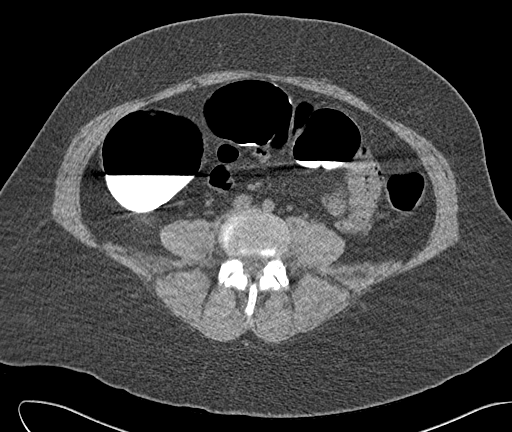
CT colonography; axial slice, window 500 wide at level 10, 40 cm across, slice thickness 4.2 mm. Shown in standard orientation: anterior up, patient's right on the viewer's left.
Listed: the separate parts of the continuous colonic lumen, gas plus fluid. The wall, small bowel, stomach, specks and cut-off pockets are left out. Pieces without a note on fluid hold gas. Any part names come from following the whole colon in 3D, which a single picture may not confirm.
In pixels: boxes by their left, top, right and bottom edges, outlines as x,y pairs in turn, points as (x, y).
Position: supine (face up), as the fluid layers on the posterior side.
The slice lies at the iliac crests. 5 separate pieces of colon lumen.
| Part | Side | Place | Width | Content |
| --- | --- | --- | --- | --- |
| ascending colon | on the patient's right | (l=103, t=112, r=201, b=211) | 6.6 cm | 30% of it is fluid, tagged bright, near 850 HU, up to 31 mm deep, fluid at (l=107, t=172, r=192, b=211) |
| transverse colon | near the midline | (l=208, t=81, r=290, b=143) | 4.7 cm | gas-filled; some tagged residue lies along the wall |
| transverse colon | on the patient's left | (l=294, t=109, r=358, b=167) | 4.1 cm | about 10% fluid, tagged bright, near 860 HU, up to 7 mm deep, fluid at (l=298, t=159, r=344, b=167) |
| transverse colon | on the patient's left | (l=295, t=105, r=309, b=125) | 0.9 cm | gas |
| descending colon near the sigmoid colon | on the patient's left | (l=388, t=174, r=422, b=209) | 2.2 cm | gas |
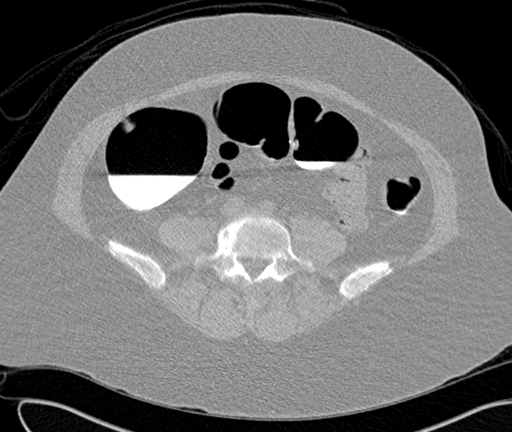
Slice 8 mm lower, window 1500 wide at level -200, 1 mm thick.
4 separate pieces of colon lumen.
| Part | Side | Place | Width | Content |
| --- | --- | --- | --- | --- |
| ascending colon | on the patient's right | (l=106, t=108, r=206, b=209) | 6.0 cm | 30% of it is fluid, tagged (840 HU), up to 29 mm deep, fluid at (l=109, t=173, r=194, b=209) |
| transverse colon | near the midline | (l=217, t=83, r=290, b=158) | 4.5 cm | gas |
| transverse colon | on the patient's left | (l=293, t=97, r=357, b=168) | 3.6 cm | about 10% fluid, tagged bright, near 880 HU, up to 7 mm deep, fluid at (l=296, t=160, r=339, b=168) |
| sigmoid-descending junction | on the patient's left | outline (411,177,418,180,419,188,404,206,405,212,403,214,398,214,392,211,391,207,388,204,388,182,390,180,394,180,411,188) | 1.8 cm | fluid fills about 10%, tagged (380 HU), up to 5 mm deep, fluid at (l=392, t=208, r=405, b=214) |
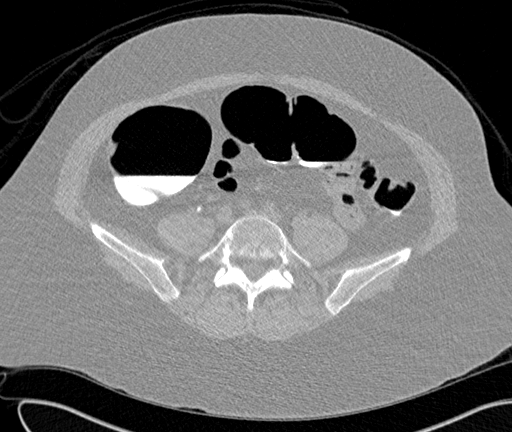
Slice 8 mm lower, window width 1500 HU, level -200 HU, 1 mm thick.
Colon lumen: 4 pieces.
| Part | Side | Place | Width | Content |
| --- | --- | --- | --- | --- |
| ascending colon | on the patient's right | (l=111, t=106, r=210, b=205) | 6.7 cm | 25% of it is fluid, tagged bright, near 810 HU, up to 26 mm deep, fluid at (l=118, t=173, r=194, b=205) |
| transverse colon | near the midline | (l=221, t=86, r=355, b=166) | 4.4 cm | a little fluid, contrast-tagged, about 740 HU, fluid at (l=299, t=156, r=328, b=166) |
| sigmoid-descending junction | on the patient's left | (l=360, t=167, r=375, b=187) | 0.8 cm | gas |
| sigmoid-descending junction | on the patient's left | outline (384,179,389,180,386,188,388,192,391,192,398,185,406,190,408,183,414,188,408,200,400,208,400,213,398,215,394,215,385,210,385,206,380,204,375,199,375,194) | 1.6 cm | about 10% fluid, tagged (360 HU), up to 8 mm deep, fluid at (l=384, t=206, r=400, b=215) |